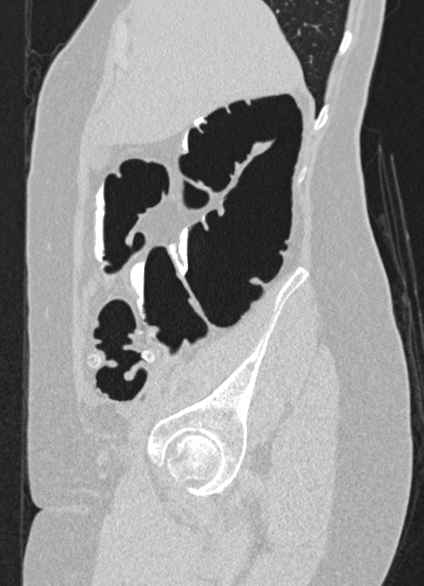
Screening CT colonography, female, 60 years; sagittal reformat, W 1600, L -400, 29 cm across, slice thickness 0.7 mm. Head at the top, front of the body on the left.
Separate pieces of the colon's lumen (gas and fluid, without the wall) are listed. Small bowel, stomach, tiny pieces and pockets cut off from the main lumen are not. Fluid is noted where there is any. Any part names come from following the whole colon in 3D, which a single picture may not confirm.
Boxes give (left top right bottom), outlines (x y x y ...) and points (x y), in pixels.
The fluid lies against the front wall of the bowel, so the patient is prone.
The plane lies 9 cm right of the midline. 5 separate pieces of colon lumen.
1. Colon: outline (112 301 122 301 128 305 135 324 133 330 126 335 130 343 123 344 121 349 139 353 141 358 124 371 122 377 131 381 139 370 143 370 146 375 143 384 130 399 111 398 97 386 96 375 102 367 114 368 119 365 114 358 107 359 106 353 97 348 102 340 94 336 95 330 100 327 100 312); 2.3 cm wide.
2. Colon: outline (132 159 163 166 168 180 167 192 162 190 156 204 136 214 137 219 124 237 125 245 131 248 135 235 140 233 142 245 132 251 120 268 106 272 105 268 112 264 106 259 100 261 95 250 96 195 108 175 121 178 121 165); 3.0 cm wide; fluid fills about 15%, tagged bright, near 650 HU, up to 8 mm deep, fluid at (95 185 105 261).
3. Colon: outline (157 247 165 249 175 276 188 294 187 302 206 325 203 336 193 342 183 337 174 351 157 337 159 326 145 321 147 315 140 311 139 294 130 276 132 268 146 262 150 251); 3.2 cm wide; 10% of it is fluid, tagged (620 HU), up to 11 mm deep, fluid at (130 262 145 312).
4. Colon: outline (280 95 293 99 301 117 286 248 278 250 281 265 270 280 249 278 260 285 260 295 237 321 221 327 205 314 168 246 198 222 207 232 207 214 225 213 226 195 244 168 276 139 255 141 241 162 234 160 219 191 183 173 180 158 189 152 190 130 203 133 200 126 211 113); 4.8 cm wide; a little fluid, tagged (760 HU), up to 15 mm deep, fluid at (168 230 189 273).
5. Colon: (184 181 208 207); 1.3 cm wide.